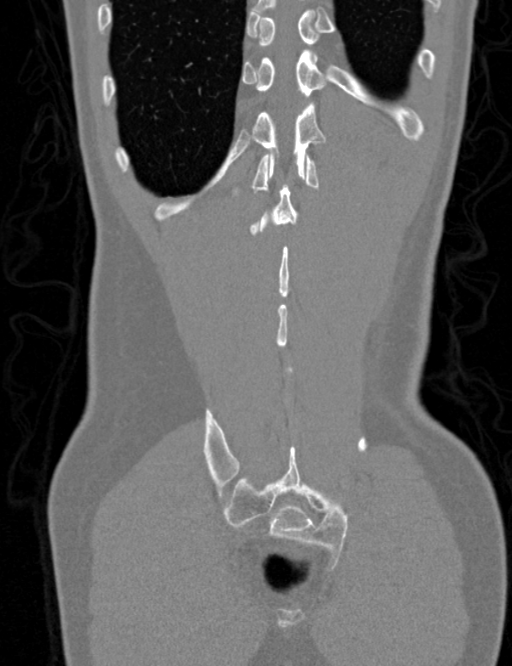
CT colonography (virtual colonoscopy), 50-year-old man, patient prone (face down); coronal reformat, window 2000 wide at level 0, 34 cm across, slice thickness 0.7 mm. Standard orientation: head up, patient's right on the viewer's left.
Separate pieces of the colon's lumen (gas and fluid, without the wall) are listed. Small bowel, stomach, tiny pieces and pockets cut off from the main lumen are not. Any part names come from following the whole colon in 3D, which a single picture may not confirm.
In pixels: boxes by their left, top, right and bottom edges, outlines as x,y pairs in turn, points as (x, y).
Colon lumen: one piece.
| Part | Side | Place | Width | Content |
| --- | --- | --- | --- | --- |
| rectum | near the midline | outline (273,555,282,558,291,566,293,570,297,570,299,574,302,574,297,577,296,581,291,581,287,586,284,587,275,587,270,584,266,575,267,572,265,566,268,560) | 1.7 cm | gas only |